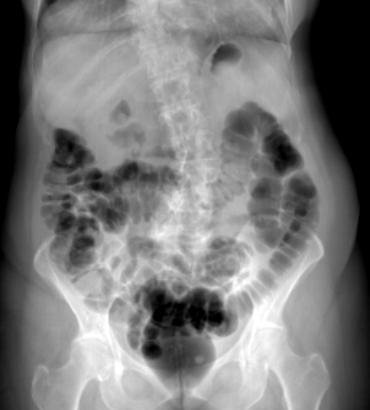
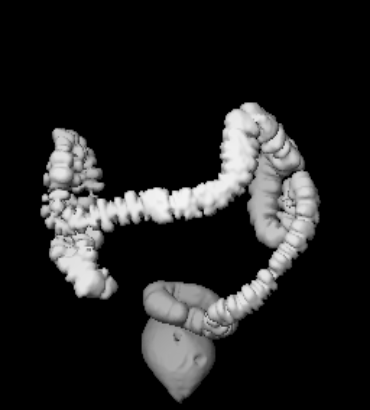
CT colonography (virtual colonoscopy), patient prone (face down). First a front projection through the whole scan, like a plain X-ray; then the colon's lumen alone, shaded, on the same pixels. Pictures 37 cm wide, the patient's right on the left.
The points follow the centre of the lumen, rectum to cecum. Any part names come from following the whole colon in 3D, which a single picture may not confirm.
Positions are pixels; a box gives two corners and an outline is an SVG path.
Rectum: (x=177, y=393) to (x=165, y=359) to (x=172, y=329) to (x=186, y=316).
Upper rectum or lowest sigmoid colon: (x=186, y=316) to (x=209, y=307) to (x=177, y=292).
Sigmoid colon: (x=177, y=292) to (x=155, y=303) to (x=187, y=318) to (x=222, y=323) to (x=222, y=329) to (x=224, y=314) to (x=257, y=293) to (x=280, y=263) to (x=303, y=230) to (x=307, y=193) to (x=300, y=186).
Sigmoid-descending junction: (x=300, y=186) to (x=292, y=218) to (x=267, y=231) to (x=264, y=214).
Descending colon: (x=264, y=214) to (x=268, y=175) to (x=286, y=152) to (x=286, y=157) to (x=276, y=142).
Left colic (splenic) flexure: (x=276, y=142) to (x=249, y=119) to (x=238, y=151).
Transverse colon: (x=238, y=151) to (x=225, y=187) to (x=190, y=201) to (x=151, y=205) to (x=113, y=211) to (x=74, y=221) to (x=57, y=199) to (x=63, y=170).
Hepatic flexure: (x=63, y=170) to (x=67, y=148) to (x=85, y=166).
Ascending colon: (x=85, y=166) to (x=85, y=204) to (x=80, y=223).
Upper cecum or lowest ascending colon: (x=80, y=223) to (x=77, y=251).
Cecum: (x=77, y=251) to (x=87, y=276).
The colon measures 138 cm along its middle. Gas 870 mL, fluid 60 mL. The largest share of the fluid, 30 mL, is in the transverse colon. The lumen is widest in the rectum (4.8 cm). The splenic flexure is 9 cm and the hepatic flexure 7 cm above the iliac crests. A sigmoid loop reaches 3 cm above the iliac crests.